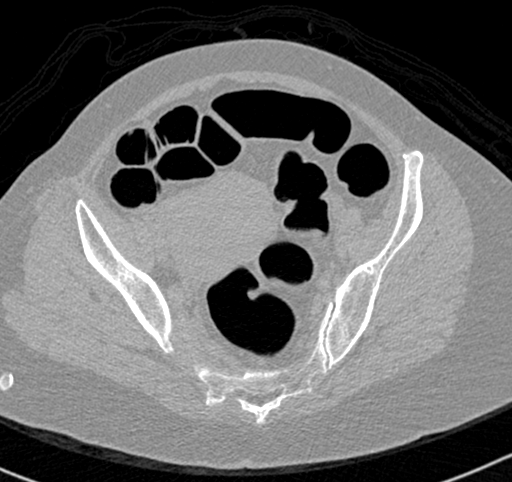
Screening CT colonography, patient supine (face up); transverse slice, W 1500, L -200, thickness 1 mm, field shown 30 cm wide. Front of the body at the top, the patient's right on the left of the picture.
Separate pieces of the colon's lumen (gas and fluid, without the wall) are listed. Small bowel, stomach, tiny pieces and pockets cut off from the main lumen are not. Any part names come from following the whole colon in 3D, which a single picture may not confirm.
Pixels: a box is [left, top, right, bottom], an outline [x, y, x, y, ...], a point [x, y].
Level: about 8 cm below the top of the iliac crests. The open lumen of the colon shows in 6 places.
Sigmoid colon, near the midline, at outline [205, 116, 209, 117, 239, 145, 239, 150, 231, 161, 224, 164, 217, 164, 199, 146, 202, 121]: 1.7 cm wide, gas-filled, no fluid. Upper rectum or lowest sigmoid colon, near the midline, at outline [238, 269, 247, 270, 257, 282, 257, 286, 246, 290, 249, 300, 270, 295, 283, 302, 293, 316, 288, 340, 278, 350, 260, 353, 240, 346, 226, 337, 212, 318, 207, 298, 209, 289]: 3.1 cm wide, gas-filled, no fluid. Sigmoid colon, near the midline, at outline [241, 91, 275, 91, 331, 103, 349, 120, 347, 137, 337, 150, 326, 152, 313, 143, 313, 129, 302, 139, 244, 136, 212, 106, 220, 96]: 2.7 cm wide, gas only. Sigmoid colon, near the midline, at [260, 243, 311, 282]: 2.1 cm wide, gas-filled, no fluid. Sigmoid colon, on the patient's left, at [275, 152, 327, 231]: 2.2 cm wide, gas-filled, no fluid. Sigmoid colon, on the patient's left, at [338, 144, 388, 196]: 2.6 cm wide, no fluid.